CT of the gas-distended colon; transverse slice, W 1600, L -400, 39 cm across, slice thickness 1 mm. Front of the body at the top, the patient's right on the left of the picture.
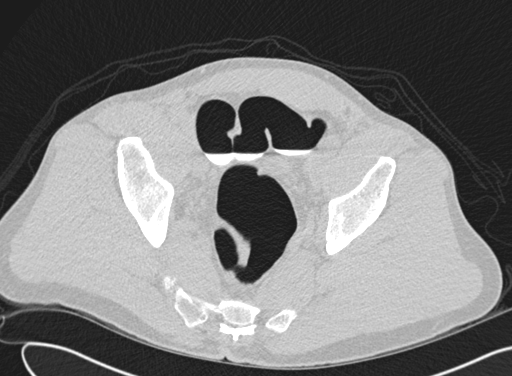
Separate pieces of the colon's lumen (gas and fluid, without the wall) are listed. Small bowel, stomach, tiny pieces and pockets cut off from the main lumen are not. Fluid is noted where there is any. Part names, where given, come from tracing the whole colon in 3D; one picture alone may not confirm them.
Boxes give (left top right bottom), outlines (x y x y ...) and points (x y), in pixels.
Position: supine, as the fluid layers on the back side.
The slice lies about 10 cm below the top of the iliac crests. 3 separate pieces of colon lumen.
Sigmoid colon, across the midline, at (196 97 325 164): 2.9 cm wide, about 10% fluid, tagged (680 HU), up to 11 mm deep, fluid at (275 148 310 154) and (205 151 262 164). Rectum near the sigmoid colon, near the midline, at (215 230 237 268): 1.4 cm wide. Rectosigmoid region, near the midline, at outline (235 166 252 167 259 177 273 179 287 196 296 222 281 254 253 281 241 280 235 271 235 267 244 268 248 264 250 239 217 210 221 179): 4.6 cm wide.